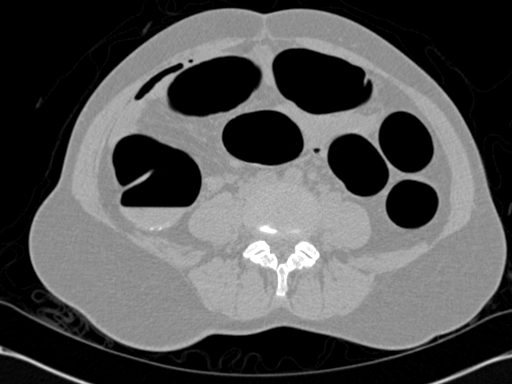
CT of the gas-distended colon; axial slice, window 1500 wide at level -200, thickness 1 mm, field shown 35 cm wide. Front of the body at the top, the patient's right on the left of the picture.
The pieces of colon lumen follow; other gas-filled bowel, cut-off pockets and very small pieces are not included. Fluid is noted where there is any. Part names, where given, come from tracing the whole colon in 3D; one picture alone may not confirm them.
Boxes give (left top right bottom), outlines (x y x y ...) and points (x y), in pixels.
The fluid lies against the posterior wall of the bowel, so the patient is supine.
The slice lies at the iliac crests. The open lumen of the colon shows in 7 places.
| Part | Side | Place | Width | Content |
| --- | --- | --- | --- | --- |
| ascending colon | on the patient's right | (113 135 200 231) | 3.6 cm | 20% of it is fluid, untagged (60 HU), up to 18 mm deep, fluid at (120 205 190 231) |
| ascending colon | on the patient's right | (168 57 260 115) | 3.5 cm | gas |
| sigmoid colon | near the midline | (223 111 302 164) | 3.6 cm | gas |
| transverse colon | on the patient's left | (273 49 371 113) | 4.0 cm | gas |
| sigmoid colon | on the patient's left | (328 134 387 195) | 3.2 cm | gas |
| transverse colon | on the patient's left | (379 112 432 171) | 3.3 cm | gas |
| sigmoid-descending junction | on the patient's left | (386 180 437 227) | 3.2 cm | gas |